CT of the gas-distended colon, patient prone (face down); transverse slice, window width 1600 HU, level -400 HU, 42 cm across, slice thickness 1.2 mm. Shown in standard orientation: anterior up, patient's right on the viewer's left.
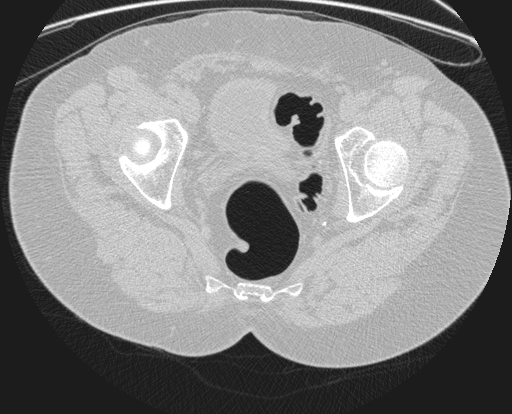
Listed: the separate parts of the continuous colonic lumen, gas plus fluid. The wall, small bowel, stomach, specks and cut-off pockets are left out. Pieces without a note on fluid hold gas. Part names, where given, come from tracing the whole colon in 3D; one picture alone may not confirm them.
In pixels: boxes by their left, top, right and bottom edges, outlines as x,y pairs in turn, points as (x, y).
The slice lies about 14 cm below the top of the iliac crests. Colon lumen: 3 pieces.
Rectum near the sigmoid colon, near the midline, at (l=226, t=182, r=298, b=279): 4.6 cm wide. Sigmoid colon, on the patient's left, at outline (288,93,299,98,310,97,311,99,308,101,310,106,317,103,321,107,321,110,315,116,317,118,322,117,322,124,312,144,303,145,295,139,293,127,301,122,297,113,292,114,286,124,277,122,275,110,279,99): 1.8 cm wide. Sigmoid colon, on the patient's left, at outline (313,174,318,175,320,177,321,184,320,191,316,191,314,195,311,197,315,204,315,207,313,209,308,209,308,206,302,200,306,199,309,196,305,192,300,190,300,184): 1.3 cm wide.